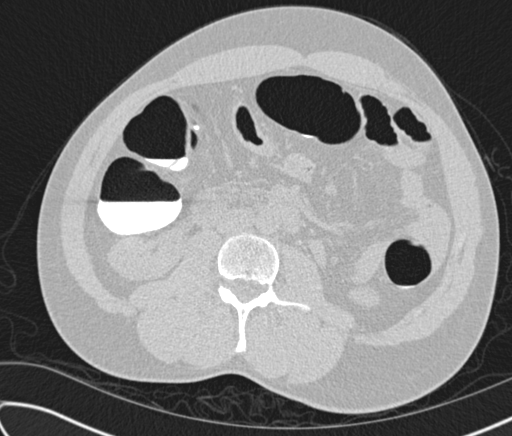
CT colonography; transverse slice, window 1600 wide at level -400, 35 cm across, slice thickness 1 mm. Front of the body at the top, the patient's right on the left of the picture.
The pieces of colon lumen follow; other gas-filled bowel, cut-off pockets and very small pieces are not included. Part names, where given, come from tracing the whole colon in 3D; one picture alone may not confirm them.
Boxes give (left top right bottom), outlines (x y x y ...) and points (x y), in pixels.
Patient supine: fluid settles along the back wall.
Level: about 5 cm above the iliac crests. 4 separate pieces of colon lumen.
Ascending colon, on the patient's right, at (100 157 180 234): 4.3 cm wide, fluid fills about 50%, tagged (980 HU), up to 25 mm deep, fluid at (100 198 180 234). Transverse colon, on the patient's right, at (124 96 186 169): 3.6 cm wide, fluid fills about 10%, contrast-tagged, about 960 HU, up to 10 mm deep, fluid at (148 156 186 169). Transverse colon, on the patient's left, at (256 75 359 143): 3.9 cm wide, filled with gas. Descending colon, on the patient's left, at (386 240 430 289): 2.7 cm wide, under 5% fluid, up to 3 mm deep, fluid at (400 285 411 289).